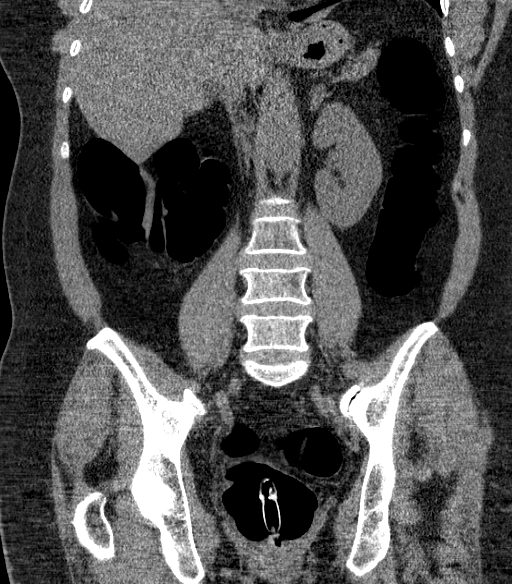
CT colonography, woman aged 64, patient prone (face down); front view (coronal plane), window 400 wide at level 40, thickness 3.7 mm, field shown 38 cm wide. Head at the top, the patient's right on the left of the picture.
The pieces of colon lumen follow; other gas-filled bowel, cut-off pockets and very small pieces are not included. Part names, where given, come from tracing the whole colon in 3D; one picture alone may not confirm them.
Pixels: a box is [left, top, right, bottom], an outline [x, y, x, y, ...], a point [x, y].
The open lumen of the colon shows in 13 places.
1. Hepatic flexure, on the patient's right: outline [99, 139, 118, 150, 136, 168, 141, 204, 138, 223, 141, 237, 138, 239, 133, 239, 136, 229, 134, 223, 127, 229, 124, 218, 116, 209, 105, 205, 101, 210, 90, 201, 84, 189, 80, 161, 84, 156, 93, 167, 101, 164, 100, 156, 87, 148]; 3.4 cm wide; no fluid.
2. Stretch from the hepatic flexure to the cecum, on the patient's right: outline [101, 232, 121, 248, 121, 256, 117, 258, 110, 256, 105, 252, 98, 238, 98, 235]; 1.0 cm wide; gas-filled, no fluid.
3. Hepatic flexure, on the patient's right: [151, 202, 162, 245]; 0.7 cm wide; filled with gas.
4. Transverse colon, on the patient's right: [155, 141, 197, 181]; 2.5 cm wide; gas-filled, no fluid.
5. Transverse colon near the hepatic flexure, on the patient's right: [164, 160, 227, 260]; 3.8 cm wide; gas-filled, no fluid.
6. Rectum, near the midline: outline [257, 464, 293, 479, 312, 495, 315, 507, 309, 512, 309, 524, 300, 534, 291, 537, 282, 535, 280, 490, 274, 479, 276, 475, 271, 470, 267, 475, 262, 474, 256, 484, 258, 507, 266, 533, 253, 538, 240, 530, 238, 515, 235, 517, 228, 510, 224, 496, 237, 482, 230, 473, 246, 465]; 2.5 cm wide; gas-filled; some tagged residue lies along the wall.
7. Sigmoid colon, near the midline: outline [240, 428, 246, 430, 246, 432, 253, 437, 254, 442, 252, 443, 250, 449, 248, 450, 244, 450, 241, 452, 230, 451, 227, 448, 228, 442, 237, 433, 236, 431]; 1.4 cm wide; gas only.
8. Rectum, near the midline: [266, 502, 277, 524]; 0.8 cm wide; gas-filled; some tagged residue lies along the wall.
9. Sigmoid colon, on the patient's left: [287, 435, 298, 456]; 0.6 cm wide; gas only.
10. Upper rectum or lowest sigmoid colon: [306, 428, 340, 474]; 2.3 cm wide; filled with gas.
11. Descending colon, on the patient's left: outline [417, 147, 426, 147, 433, 155, 429, 168, 435, 186, 431, 198, 435, 217, 421, 237, 414, 239, 417, 246, 411, 254, 404, 288, 392, 294, 382, 293, 368, 277, 370, 252, 386, 209, 390, 182, 401, 176, 394, 171, 399, 150]; 3.5 cm wide; gas only.
12. Left colic (splenic) flexure, on the patient's left: [379, 39, 442, 111]; 3.8 cm wide; gas-filled, no fluid.
13. Descending colon near the left colic (splenic) flexure, on the patient's left: [404, 123, 426, 137]; 0.9 cm wide; gas only.